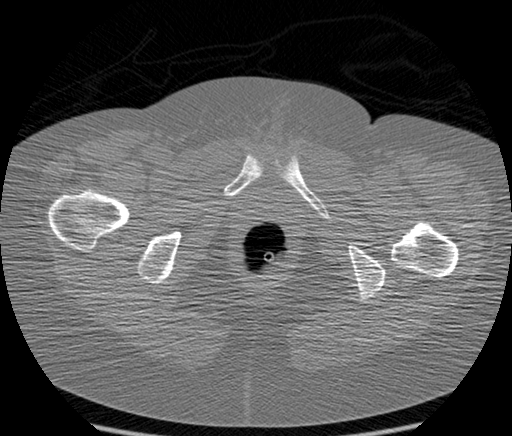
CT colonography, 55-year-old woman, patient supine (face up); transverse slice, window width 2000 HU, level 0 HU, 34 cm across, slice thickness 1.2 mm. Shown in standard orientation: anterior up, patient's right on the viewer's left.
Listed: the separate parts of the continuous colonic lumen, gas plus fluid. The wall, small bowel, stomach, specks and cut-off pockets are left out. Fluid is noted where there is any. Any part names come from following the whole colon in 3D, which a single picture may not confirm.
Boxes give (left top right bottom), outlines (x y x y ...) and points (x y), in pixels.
Height: about 18 cm below the iliac crests. 2 separate pieces of colon lumen.
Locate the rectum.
Near the midline, outline (272 224 278 227 277 229 282 232 275 234 284 237 282 244 275 246 286 249 280 249 275 253 270 250 262 249 252 251 264 252 262 255 263 257 250 257 246 255 248 251 246 250 244 243 246 241 246 237 252 236 247 234 252 232 254 227 272 226), 1.6 cm wide, gas-filled; some tagged residue lies along the wall; near the midline, (247 259 265 269), 0.4 cm wide.